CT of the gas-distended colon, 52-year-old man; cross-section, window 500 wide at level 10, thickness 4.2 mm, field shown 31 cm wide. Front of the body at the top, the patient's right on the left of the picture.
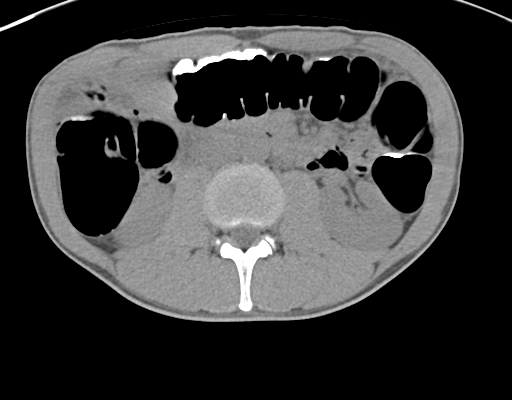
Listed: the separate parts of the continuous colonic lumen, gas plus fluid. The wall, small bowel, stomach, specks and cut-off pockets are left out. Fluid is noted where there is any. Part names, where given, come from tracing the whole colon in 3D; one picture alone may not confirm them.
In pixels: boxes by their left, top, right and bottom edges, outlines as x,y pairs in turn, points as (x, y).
Patient prone: fluid settles along the front wall.
The slice lies about 7 cm above the top of the iliac crests. Colon lumen: 5 pieces.
1. Ascending colon, on the patient's right: (l=58, t=118, r=137, b=234); 4.0 cm wide.
2. Ascending colon near the hepatic flexure, on the patient's right: (l=139, t=123, r=174, b=165); 1.9 cm wide.
3. Transverse colon near the hepatic flexure, across the midline: (l=176, t=49, r=376, b=123); 3.3 cm wide; 10% of it is fluid, tagged bright, near 650 HU, fluid at outline (249,49,260,50,264,54,262,56,257,55,250,61,226,59,220,62,208,64,194,73,184,73,181,75,176,73,178,64,184,60,190,61,195,66,203,59,218,57,230,52,242,52).
4. Descending colon, on the patient's left: (l=373, t=156, r=430, b=210); 2.7 cm wide; gas, with bright residue at its wall.
5. Transverse colon, on the patient's left: (l=378, t=83, r=425, b=146); 2.8 cm wide.